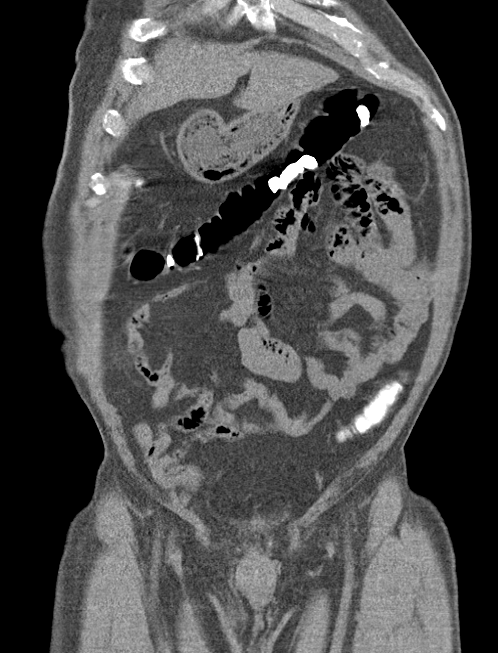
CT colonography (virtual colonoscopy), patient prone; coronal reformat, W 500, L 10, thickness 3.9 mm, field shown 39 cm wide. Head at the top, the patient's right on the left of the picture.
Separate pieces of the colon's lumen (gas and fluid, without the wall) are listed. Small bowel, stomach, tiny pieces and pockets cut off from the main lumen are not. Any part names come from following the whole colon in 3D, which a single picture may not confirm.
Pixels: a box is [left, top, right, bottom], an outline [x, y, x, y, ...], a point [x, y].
Colon lumen: 4 pieces.
Transverse colon, on the patient's right, at [132, 252, 163, 276]: 1.8 cm wide, filled with gas. Transverse colon, on the patient's right, at [174, 236, 202, 263]: 1.7 cm wide, both gas and fluid. Splenic flexure running into the transverse colon, on the patient's left, at outline [345, 91, 353, 94, 352, 106, 368, 96, 375, 100, 368, 123, 362, 125, 358, 120, 357, 130, 316, 166, 298, 172, 247, 223, 238, 224, 211, 248, 205, 247, 200, 229, 211, 225, 216, 217, 224, 222, 220, 210, 231, 195, 242, 200, 245, 189, 256, 192, 261, 180, 267, 178, 267, 183, 293, 163, 292, 156, 304, 155, 306, 148, 301, 144, 307, 130, 319, 119, 332, 115, 327, 110, 328, 104]: 2.6 cm wide, 20% of it is fluid, tagged (2510 HU), fluid at [355, 104, 370, 125] and outline [302, 156, 311, 156, 315, 158, 317, 161, 316, 166, 311, 168, 305, 168, 298, 172, 290, 179, 284, 187, 277, 190, 271, 190, 267, 184, 269, 179, 274, 177, 275, 175, 279, 175, 287, 166, 295, 162]. Sigmoid colon, on the patient's left, at outline [392, 386, 396, 386, 396, 392, 394, 394, 393, 400, 386, 405, 383, 415, 380, 419, 372, 423, 365, 430, 357, 431, 354, 427, 357, 419, 364, 414, 365, 409, 383, 390]: 1.4 cm wide, filled with fluid, tagged bright, near 510 HU.